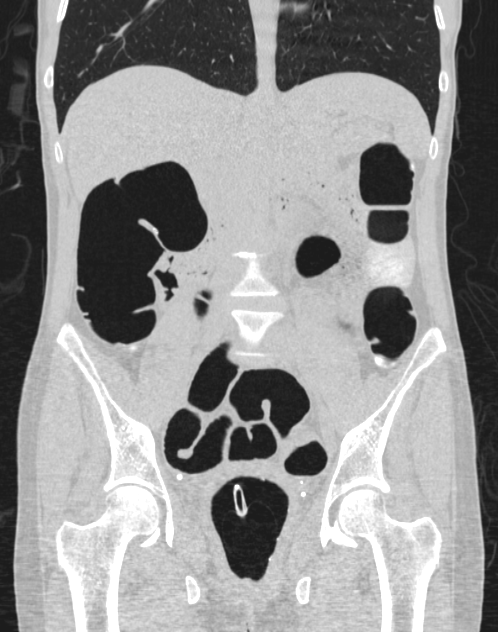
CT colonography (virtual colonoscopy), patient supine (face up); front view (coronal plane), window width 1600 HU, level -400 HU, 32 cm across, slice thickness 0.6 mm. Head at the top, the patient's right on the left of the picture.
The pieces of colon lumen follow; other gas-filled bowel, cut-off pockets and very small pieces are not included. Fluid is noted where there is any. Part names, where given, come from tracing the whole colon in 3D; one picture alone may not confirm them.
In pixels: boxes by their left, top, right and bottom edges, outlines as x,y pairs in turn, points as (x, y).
Colon lumen: 7 pieces.
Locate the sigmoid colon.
Near the midline, outline (267,369,282,370,291,375,308,400,307,411,283,436,270,419,271,401,268,398,260,401,262,417,248,420,242,419,230,400,231,391,244,372), 2.4 cm wide; on the patient's left, (l=285, t=442, r=326, b=474), 1.9 cm wide.
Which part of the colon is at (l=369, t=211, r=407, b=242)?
Descending colon, 2.0 cm wide.
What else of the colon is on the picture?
Hepatic flexure running into the ascending colon, on the patient's right, outline (167,162,180,165,188,174,206,217,206,229,194,247,170,250,159,237,158,228,144,217,138,218,137,224,150,232,163,250,146,273,154,290,152,303,131,313,151,310,154,322,148,334,138,340,111,342,94,330,92,321,85,316,89,312,81,309,78,300,78,291,85,290,78,283,83,207,89,194,105,181,112,179,119,186,126,175), 4.8 cm wide.
Rectum, near the midline, (l=212, t=478, r=287, b=579) (without the non-lumen island at outline (234,483,240,483,242,485,246,503,249,507,248,513,244,518,240,518,233,511,234,505,232,499,232,486)), 3.2 cm wide.
Descending colon near the splenic flexure, on the patient's left, (l=360, t=144, r=412, b=204), 3.3 cm wide.
Descending colon near the sigmoid colon, on the patient's left, (l=364, t=288, r=415, b=357), 2.8 cm wide.